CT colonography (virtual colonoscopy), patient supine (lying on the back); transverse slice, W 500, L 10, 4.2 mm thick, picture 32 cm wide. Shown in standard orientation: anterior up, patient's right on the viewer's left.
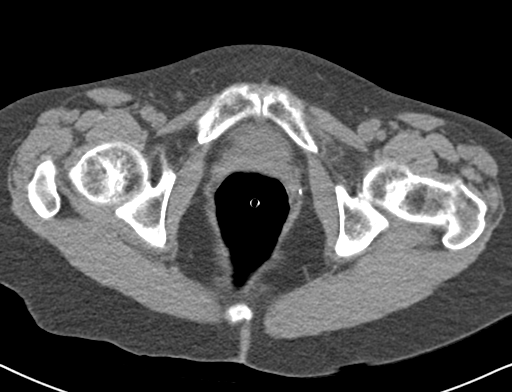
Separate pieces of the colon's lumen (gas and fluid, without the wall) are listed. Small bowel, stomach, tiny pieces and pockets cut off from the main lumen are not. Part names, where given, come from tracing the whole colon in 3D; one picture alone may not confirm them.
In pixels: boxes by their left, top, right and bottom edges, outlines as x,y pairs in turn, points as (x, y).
Height: about 14 cm below the iliac crests. One piece of colon lumen.
Rectum, near the midline, at (l=217, t=175, r=287, b=262): 4.1 cm wide, gas-filled, no fluid.